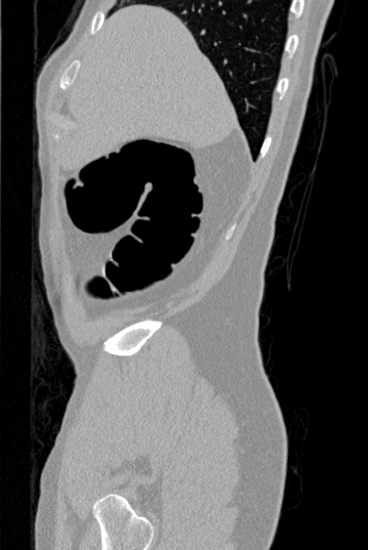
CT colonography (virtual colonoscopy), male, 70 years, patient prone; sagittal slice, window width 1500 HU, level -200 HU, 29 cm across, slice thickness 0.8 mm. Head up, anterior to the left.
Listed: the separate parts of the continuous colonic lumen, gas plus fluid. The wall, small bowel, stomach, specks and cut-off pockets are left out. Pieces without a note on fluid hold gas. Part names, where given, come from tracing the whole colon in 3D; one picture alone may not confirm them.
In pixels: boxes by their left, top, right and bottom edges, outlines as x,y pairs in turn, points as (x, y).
The plane lies 11 cm right of the midline. 2 separate pieces of colon lumen.
Loop of colon at outline (141,139,168,144,189,154,201,209,190,214,199,220,189,235,192,242,179,260,169,264,171,270,167,275,142,288,121,292,107,277,106,264,119,266,110,255,121,239,130,236,141,244,144,242,131,229,137,220,150,220,138,213,152,191,152,182,144,183,129,217,111,229,95,233,74,223,65,189,72,179,73,189,85,184,80,171,90,163,102,157,106,160,110,154,118,154,124,145): 4.4 cm wide. Loop of colon at (l=88, t=277, r=112, b=297): 1.4 cm wide.